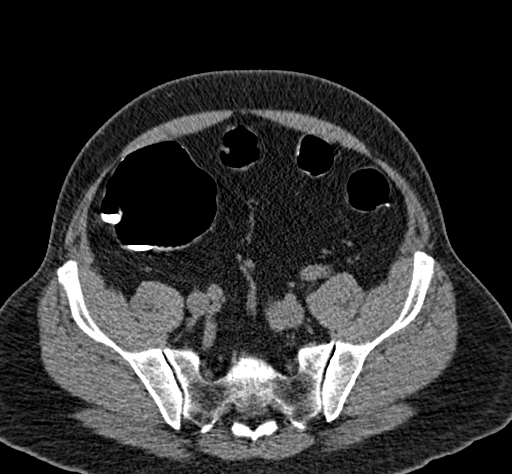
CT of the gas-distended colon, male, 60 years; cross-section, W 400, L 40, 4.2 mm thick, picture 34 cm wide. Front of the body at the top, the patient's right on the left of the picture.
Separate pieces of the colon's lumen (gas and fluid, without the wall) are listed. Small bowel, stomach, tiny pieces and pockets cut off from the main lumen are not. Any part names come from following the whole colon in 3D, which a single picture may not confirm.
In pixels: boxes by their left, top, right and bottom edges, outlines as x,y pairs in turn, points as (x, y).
Position: supine (lying on the back), as the fluid layers on the posterior side.
The slice lies about 6 cm below the iliac crests. The open lumen of the colon shows in 5 places.
1. Loop of colon, on the patient's right: outline (109,190,113,192,111,198,115,211,118,213,117,219,113,222,107,221,101,216,103,203); 1.1 cm wide; about 40% fluid, tagged (1460 HU), up to 8 mm deep, fluid at (l=101, t=211, r=118, b=222).
2. Loop of colon, on the patient's right: (l=118, t=143, r=214, b=249); 5.6 cm wide; a little fluid, tagged bright, near 720 HU, up to 4 mm deep, fluid at (l=128, t=244, r=171, b=249).
3. Loop of colon, near the midline: (l=223, t=129, r=255, b=165); 1.4 cm wide; no fluid.
4. Loop of colon, on the patient's left: (l=299, t=137, r=330, b=172); 1.4 cm wide; no fluid.
5. Loop of colon, on the patient's left: (l=349, t=170, r=387, b=208); 2.3 cm wide; gas only.